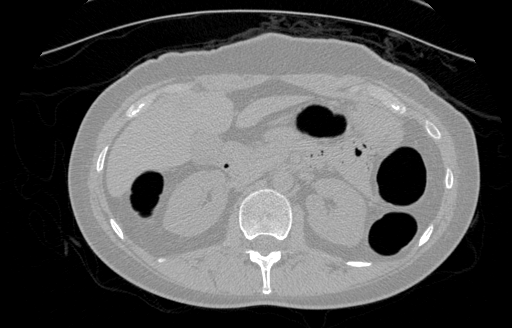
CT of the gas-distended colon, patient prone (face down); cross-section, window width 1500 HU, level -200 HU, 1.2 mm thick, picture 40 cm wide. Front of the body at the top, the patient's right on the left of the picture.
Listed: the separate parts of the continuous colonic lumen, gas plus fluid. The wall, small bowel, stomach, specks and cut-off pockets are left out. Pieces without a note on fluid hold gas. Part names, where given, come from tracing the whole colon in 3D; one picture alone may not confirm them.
Positions are pixels; a box gives two corners and an outline is an SVG path.
Height: about 12 cm above the top of the iliac crests. The open lumen of the colon shows in 4 places.
Hepatic flexure, on the patient's right, at x1=131 y1=172 x2=162 y2=215: 2.1 cm wide. Transverse colon, on the patient's left, at x1=297 y1=106 x2=345 y2=136: 2.3 cm wide. Descending colon, on the patient's left, at x1=369 y1=213 x2=416 y2=254: 2.8 cm wide. Transverse colon near the splenic flexure, on the patient's left, at x1=377 y1=147 x2=425 y2=204: 3.7 cm wide.